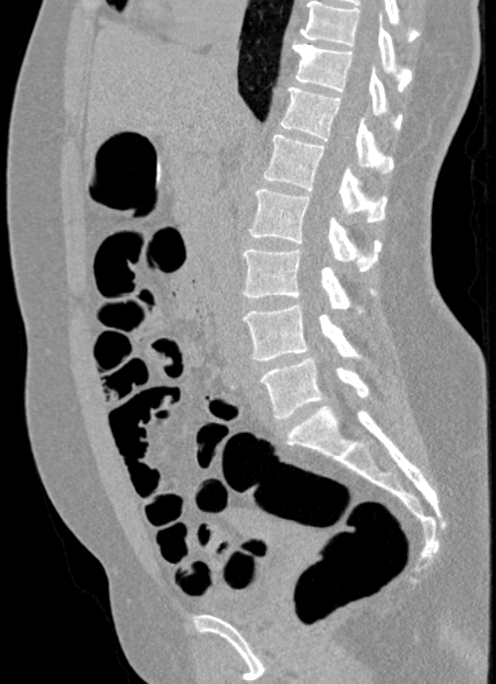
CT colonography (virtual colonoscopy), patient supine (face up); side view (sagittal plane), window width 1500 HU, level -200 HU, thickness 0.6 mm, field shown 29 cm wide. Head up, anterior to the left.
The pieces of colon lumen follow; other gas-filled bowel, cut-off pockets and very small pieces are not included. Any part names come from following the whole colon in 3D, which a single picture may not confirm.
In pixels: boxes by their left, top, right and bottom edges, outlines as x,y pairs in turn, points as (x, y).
The plane lies in the midline. The open lumen of the colon shows in 3 places.
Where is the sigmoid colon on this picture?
Outline (240,433,268,442,279,463,344,486,348,499,338,518,327,526,284,518,265,510,256,500,254,494,260,485,257,481,243,490,232,488,224,474,223,455,230,438), 3.0 cm wide, gas-filled, no fluid.
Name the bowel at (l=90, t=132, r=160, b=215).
Right colic (hepatic) flexure, 3.6 cm wide, under 5% fluid, tagged (420 HU), up to 3 mm deep, fluid at (l=156, t=158, r=160, b=174).
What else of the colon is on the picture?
Rectum near the sigmoid colon, outline (364,502,381,505,398,523,407,545,405,563,376,592,350,600,306,623,298,615,295,601,299,579,323,559,325,547,334,537,356,531,347,522,354,509), 3.8 cm wide, gas-filled, no fluid.